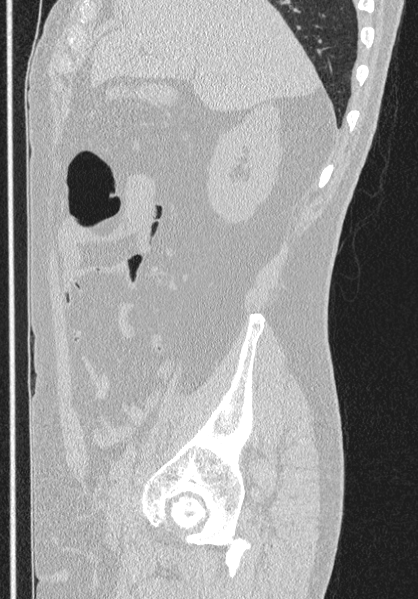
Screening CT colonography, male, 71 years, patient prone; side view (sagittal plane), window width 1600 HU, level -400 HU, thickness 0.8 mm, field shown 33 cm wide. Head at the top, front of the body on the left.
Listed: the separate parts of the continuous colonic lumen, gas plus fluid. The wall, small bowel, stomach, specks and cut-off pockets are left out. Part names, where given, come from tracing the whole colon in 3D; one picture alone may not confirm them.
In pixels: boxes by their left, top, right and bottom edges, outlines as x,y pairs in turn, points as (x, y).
The plane lies 8 cm right of the midline. One piece of colon lumen.
1. Transverse colon: (l=67, t=152, r=119, b=225); 3.5 cm wide; filled with gas.